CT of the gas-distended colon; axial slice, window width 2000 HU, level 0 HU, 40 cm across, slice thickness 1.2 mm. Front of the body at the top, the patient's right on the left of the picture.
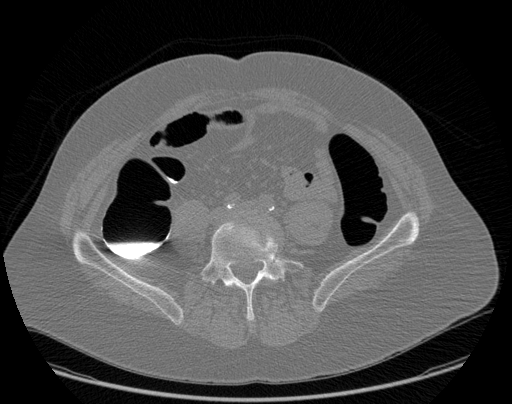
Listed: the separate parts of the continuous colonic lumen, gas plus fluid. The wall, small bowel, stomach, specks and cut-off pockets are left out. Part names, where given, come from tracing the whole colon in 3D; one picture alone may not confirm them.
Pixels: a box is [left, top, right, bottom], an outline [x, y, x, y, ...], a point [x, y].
The fluid lies against the back wall of the bowel, so the patient is supine (lying on the back).
Level: about 2 cm below the iliac crests. 2 separate pieces of colon lumen.
1. Upper cecum or lowest ascending colon, on the patient's right: [103, 159, 170, 258]; 4.5 cm wide; about 20% fluid, tagged bright, near 1830 HU, up to 21 mm deep, fluid at [107, 232, 163, 258].
2. Junction of the sigmoid and descending colon, on the patient's left: outline [339, 134, 349, 137, 371, 156, 381, 179, 379, 190, 385, 195, 386, 210, 380, 220, 360, 216, 362, 222, 375, 225, 375, 229, 368, 241, 356, 245, 347, 242, 341, 228, 345, 213, 344, 192, 329, 150, 331, 139]; 3.0 cm wide; filled with gas.